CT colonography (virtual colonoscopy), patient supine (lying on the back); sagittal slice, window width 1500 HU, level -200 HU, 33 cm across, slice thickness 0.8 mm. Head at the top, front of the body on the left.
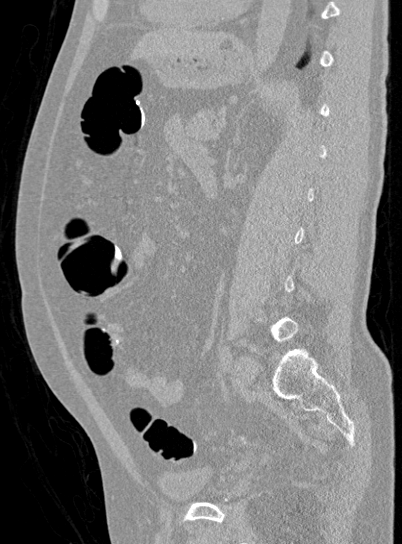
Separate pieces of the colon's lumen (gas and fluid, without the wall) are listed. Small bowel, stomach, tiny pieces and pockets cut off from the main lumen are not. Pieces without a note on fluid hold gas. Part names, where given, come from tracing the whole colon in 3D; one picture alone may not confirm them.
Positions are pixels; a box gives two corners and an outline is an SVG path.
The plane lies 3 cm left of the midline. The open lumen of the colon shows in 7 places.
1. Transverse colon: x1=58 y1=243 x2=69 y2=258; 0.6 cm wide.
2. Transverse colon: outline M94 235L101 236L117 246L120 252L118 259L113 257L110 260V273L116 277L119 265L123 261L126 271L117 283L107 286L96 295H90L88 291L73 288L64 274L61 263Z; 3.7 cm wide; a little fluid, tagged bright, near 1020 HU, up to 6 mm deep, fluid at x1=114 y1=246 x2=120 y2=259.
3. Transverse colon: x1=66 y1=219 x2=87 y2=237; 1.4 cm wide.
4. Transverse colon: x1=81 y1=65 x2=141 y2=154; 3.8 cm wide; gas-filled; some tagged residue lies along the wall.
5. Sigmoid colon: x1=85 y1=328 x2=113 y2=374; 2.2 cm wide.
6. Sigmoid colon: x1=131 y1=408 x2=150 y2=431; 1.5 cm wide.
7. Sigmoid colon: outline M157 419L164 421L168 428H174L191 440V455L181 456L176 459L175 456L166 458L162 455L164 451L162 448L155 451L150 447L149 442L144 438V434Z; 2.1 cm wide; gas, with bright residue at its wall.